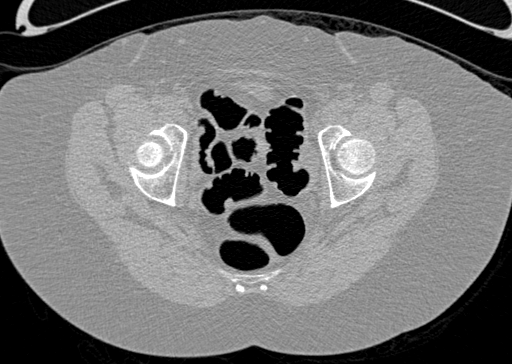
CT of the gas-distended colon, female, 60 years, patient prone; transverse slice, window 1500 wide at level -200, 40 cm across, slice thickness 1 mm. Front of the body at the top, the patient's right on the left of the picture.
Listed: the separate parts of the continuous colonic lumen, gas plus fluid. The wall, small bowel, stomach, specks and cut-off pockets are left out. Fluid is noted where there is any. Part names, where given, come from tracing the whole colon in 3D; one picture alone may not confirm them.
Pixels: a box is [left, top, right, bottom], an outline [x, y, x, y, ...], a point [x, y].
Height: about 12 cm below the top of the iliac crests. 5 separate pieces of colon lumen.
| Part | Side | Place | Width |
| --- | --- | --- | --- |
| sigmoid colon | near the midline | outline [235, 168, 244, 170, 243, 174, 245, 177, 249, 173, 251, 177, 256, 174, 261, 190, 236, 200, 228, 196, 222, 203, 223, 210, 220, 213, 211, 212, 202, 200, 205, 190, 212, 188, 214, 179, 218, 178, 220, 180, 224, 174, 229, 175] | 1.9 cm |
| upper rectum or lowest sigmoid colon | near the midline | [220, 241, 268, 269] | 2.1 cm |
| rectum | near the midline | outline [279, 204, 296, 210, 304, 228, 301, 240, 284, 255, 277, 252, 261, 231, 246, 233, 236, 230, 230, 224, 230, 216, 237, 210] | 3.1 cm |
| sigmoid colon | near the midline | outline [282, 106, 299, 114, 302, 120, 303, 128, 294, 133, 302, 137, 302, 142, 297, 148, 292, 149, 293, 153, 298, 154, 290, 163, 293, 173, 303, 169, 308, 179, 294, 195, 284, 193, 278, 187, 278, 183, 267, 176, 269, 170, 277, 167, 277, 163, 267, 163, 267, 155, 273, 149, 266, 138, 266, 132, 270, 133, 272, 129, 265, 126, 265, 120, 271, 115, 272, 109] | 2.2 cm |
| sigmoid colon | on the patient's left | [286, 98, 302, 107] | 0.6 cm |
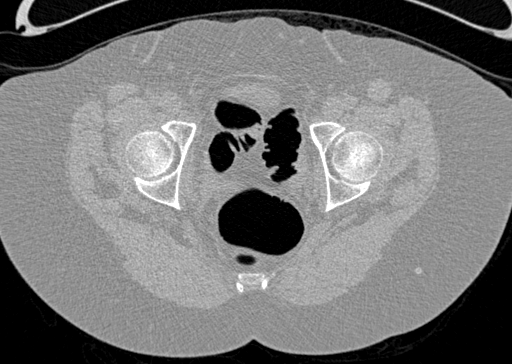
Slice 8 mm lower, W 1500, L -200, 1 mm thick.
2 separate pieces of colon lumen.
| Part | Side | Place | Width |
| --- | --- | --- | --- |
| rectum | near the midline | [219, 190, 303, 254] | 4.4 cm |
| sigmoid colon | near the midline | outline [288, 109, 292, 109, 293, 112, 289, 114, 297, 121, 295, 129, 299, 133, 300, 140, 295, 149, 296, 158, 290, 162, 290, 166, 295, 172, 277, 181, 273, 179, 272, 175, 275, 175, 280, 167, 277, 164, 267, 166, 262, 155, 271, 150, 269, 147, 265, 147, 269, 144, 264, 140, 264, 134, 266, 129, 271, 129, 273, 126, 268, 123] | 2.4 cm |
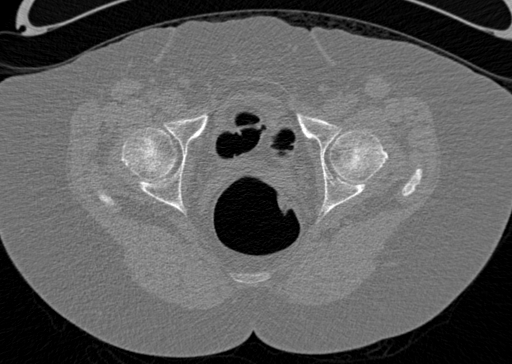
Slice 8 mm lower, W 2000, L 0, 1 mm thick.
The open lumen of the colon shows in 2 places.
| Part | Side | Place | Width |
| --- | --- | --- | --- |
| rectum | across the midline | [214, 178, 299, 254] | 5.1 cm |
| sigmoid colon | near the midline | outline [283, 130, 291, 131, 294, 137, 293, 140, 288, 144, 289, 146, 292, 146, 290, 149, 280, 149, 276, 147, 278, 146, 277, 145, 273, 145, 278, 142, 275, 141, 277, 140, 278, 134, 281, 133, 281, 131] | 1.1 cm |